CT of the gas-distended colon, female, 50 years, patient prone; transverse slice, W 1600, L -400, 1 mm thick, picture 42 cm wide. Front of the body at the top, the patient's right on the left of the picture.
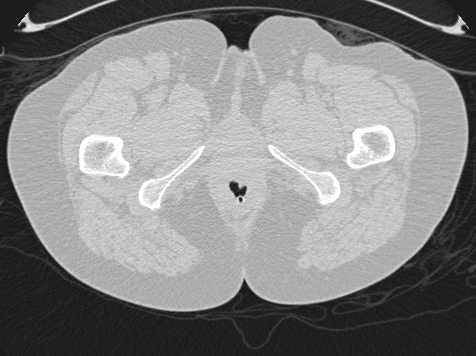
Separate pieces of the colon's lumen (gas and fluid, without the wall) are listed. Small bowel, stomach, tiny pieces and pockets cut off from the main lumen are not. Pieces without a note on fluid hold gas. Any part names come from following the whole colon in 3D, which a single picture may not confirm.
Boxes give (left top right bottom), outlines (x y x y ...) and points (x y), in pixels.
The slice lies about 19 cm below the iliac crests. One piece of colon lumen.
1. Rectum, near the midline: (230 183 245 196); 0.7 cm wide.